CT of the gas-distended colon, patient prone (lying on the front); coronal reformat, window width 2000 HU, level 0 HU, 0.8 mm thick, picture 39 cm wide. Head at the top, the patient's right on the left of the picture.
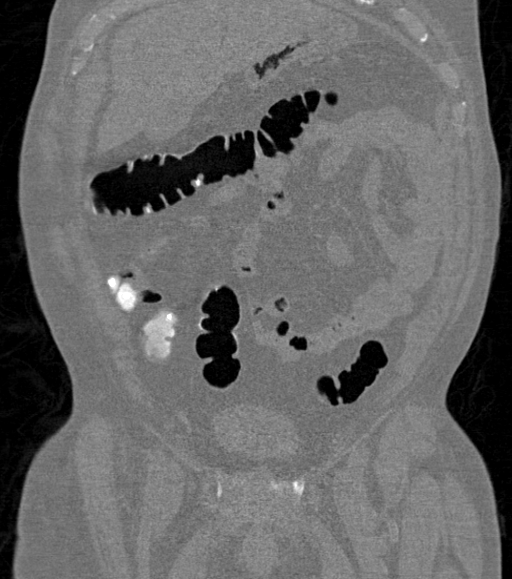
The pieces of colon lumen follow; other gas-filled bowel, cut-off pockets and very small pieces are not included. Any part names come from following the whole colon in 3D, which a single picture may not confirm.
Positions are pixels; a box gives two corners and an outline is an SVG path.
Colon lumen: 7 pieces.
1. Loop of colon, on the patient's right: outline M247 130L252 132L254 157L251 168L243 172L234 176L227 172L219 180L205 183L200 171L196 174L198 180L190 185V194L180 193L173 203L163 196V207L149 211L143 208L139 214L132 213L129 207L125 211L116 208L112 213L103 201L96 200L99 195L91 185L101 173L123 165L133 167L138 159L154 154H161L163 159L165 154H175L181 161L185 154L216 136L223 137L227 150L230 138L235 141L236 133H240L244 140Z; 3.3 cm wide; gas-filled; some tagged residue lies along the wall.
2. Loop of colon, on the patient's right: outline M110 276H116L121 283H128L138 291V300L130 309L127 310L123 308L116 300L115 294L106 283Z; 1.7 cm wide; filled with fluid, tagged bright, near 890 HU.
3. Loop of colon, on the patient's right: x1=143 y1=312 x2=175 y2=355; 1.8 cm wide; 85% of it is fluid, tagged (510 HU), fluid at x1=143 y1=313 x2=175 y2=352.
4. Loop of colon, on the patient's right: x1=196 y1=287 x2=239 y2=387; 2.3 cm wide; gas, with bright residue at its wall.
5. Loop of colon, near the midline: x1=258 y1=131 x2=275 y2=156; 0.7 cm wide; gas only.
6. Loop of colon, near the midline: outline M309 91L317 92L318 101L315 108L306 112V122L301 121L299 123L301 130L298 135L288 138L292 145L291 148L286 152L278 149L269 133L261 127L262 120L265 117L273 118L269 112L273 105L282 100L291 102L292 98L296 96L300 97L306 108L308 105L305 92Z; 2.2 cm wide; gas only.
7. Loop of colon, on the patient's left: outline M368 342H376L380 345L386 357L385 364L377 368L371 383L366 385L355 399L344 403L343 397L339 394L335 398L337 404H332L326 393L319 389L318 381L323 377H328L338 391L341 388L339 375L343 371L347 373L352 370V365L361 355L360 351L363 345Z; 1.9 cm wide; no fluid.